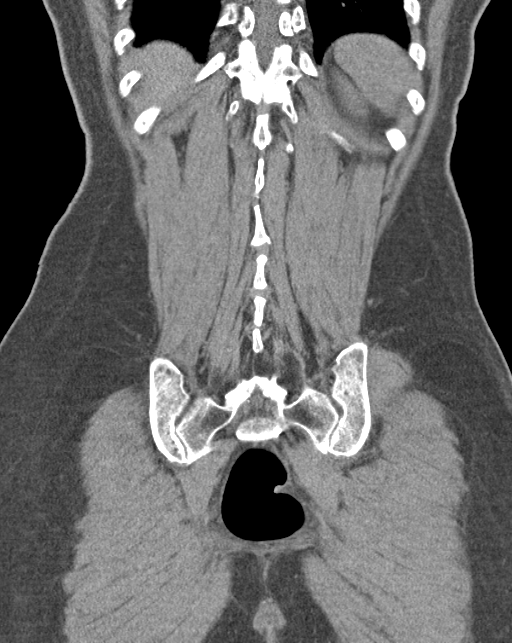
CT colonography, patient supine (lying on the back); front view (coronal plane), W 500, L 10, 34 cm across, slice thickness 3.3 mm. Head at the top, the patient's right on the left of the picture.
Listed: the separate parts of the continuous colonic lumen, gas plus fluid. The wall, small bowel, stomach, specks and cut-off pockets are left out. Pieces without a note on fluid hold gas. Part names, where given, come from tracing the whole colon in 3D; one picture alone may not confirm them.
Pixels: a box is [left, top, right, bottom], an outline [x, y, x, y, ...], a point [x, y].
Colon lumen: one piece.
1. Rectum near the sigmoid colon, near the midline: [223, 452, 301, 538]; 3.6 cm wide.